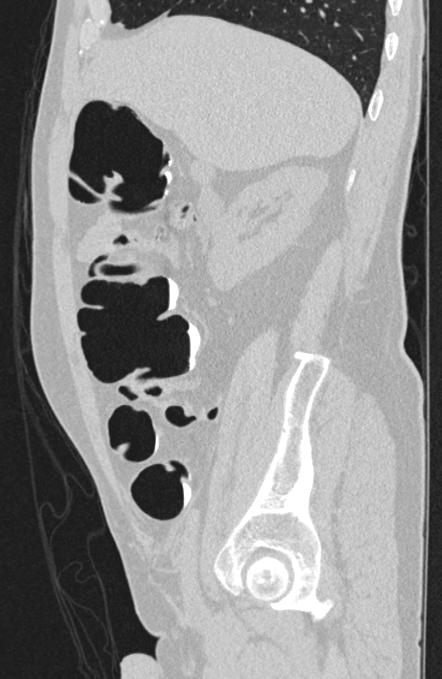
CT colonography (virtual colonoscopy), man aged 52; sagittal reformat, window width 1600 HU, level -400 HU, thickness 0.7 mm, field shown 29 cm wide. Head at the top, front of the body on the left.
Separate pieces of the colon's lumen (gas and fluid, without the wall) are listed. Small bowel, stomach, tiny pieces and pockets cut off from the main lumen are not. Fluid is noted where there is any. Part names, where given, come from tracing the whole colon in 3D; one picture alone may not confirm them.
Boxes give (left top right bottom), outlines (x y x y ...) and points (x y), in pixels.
The fluid lies against the posterior wall of the bowel, so the patient is supine (face up).
The plane lies 7 cm right of the midline. The open lumen of the colon shows in 6 places.
Hepatic flexure at outline (70 178 83 187 85 190 91 193 95 200 93 202 85 202 81 201 79 198 74 197 71 194 69 188): 0.9 cm wide. Hepatic flexure running into the ascending colon at outline (94 101 105 102 113 111 127 107 166 147 161 156 164 159 167 155 171 162 161 166 158 176 170 173 168 190 147 203 143 211 128 212 112 205 123 200 114 191 124 182 119 172 112 170 110 177 103 174 103 191 99 192 70 168 78 117): 4.1 cm wide, a little fluid, tagged (490 HU), up to 6 mm deep, fluid at (163 172 171 194). Cecum near the ascending colon at (78 276 199 382): 4.6 cm wide, 5% of it is fluid, tagged bright, near 830 HU, up to 9 mm deep, fluid at (166 279 177 310) and (186 323 199 369). Ascending colon near the cecum at (102 266 133 274): 0.6 cm wide. Sigmoid colon at (109 405 154 460): 2.2 cm wide, gas, with bright residue at its wall. Sigmoid colon at (131 461 190 519): 3.1 cm wide, fluid fills about 5%, contrast-tagged, about 990 HU, up to 7 mm deep, fluid at (180 481 190 507).